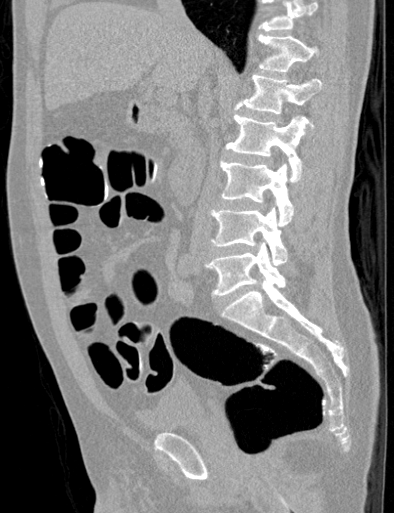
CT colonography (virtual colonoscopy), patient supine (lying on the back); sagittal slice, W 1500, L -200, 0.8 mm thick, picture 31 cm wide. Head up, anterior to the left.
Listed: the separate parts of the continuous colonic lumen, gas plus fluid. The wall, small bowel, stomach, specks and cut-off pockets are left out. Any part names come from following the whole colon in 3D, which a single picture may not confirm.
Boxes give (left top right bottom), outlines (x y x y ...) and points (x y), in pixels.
The plane lies 2 cm right of the midline. Colon lumen: 5 pieces.
1. Transverse colon: (42 136 103 205); 3.7 cm wide; gas-filled; some tagged residue lies along the wall.
2. Transverse colon: (108 151 145 190); 1.8 cm wide; no fluid.
3. Sigmoid colon: (133 270 156 302); 1.7 cm wide; filled with gas.
4. Sigmoid colon near the rectum: (170 317 263 384); 4.0 cm wide; gas, with bright residue at its wall.
5. Rectum: outline (281 360 295 364 320 387 325 400 321 422 312 428 273 437 259 452 245 452 237 442 226 401 242 389 256 385 274 390 274 384 262 380); 4.2 cm wide; a little fluid, tagged (280 HU), up to 4 mm deep, fluid at (321 398 325 409).